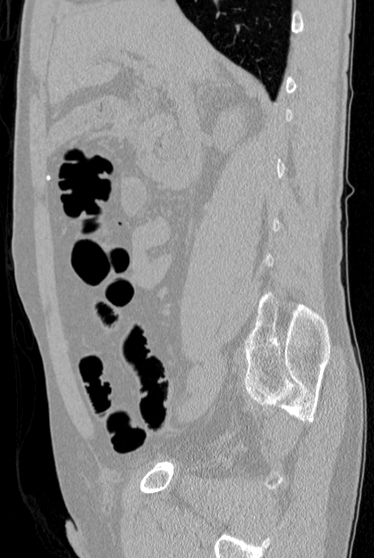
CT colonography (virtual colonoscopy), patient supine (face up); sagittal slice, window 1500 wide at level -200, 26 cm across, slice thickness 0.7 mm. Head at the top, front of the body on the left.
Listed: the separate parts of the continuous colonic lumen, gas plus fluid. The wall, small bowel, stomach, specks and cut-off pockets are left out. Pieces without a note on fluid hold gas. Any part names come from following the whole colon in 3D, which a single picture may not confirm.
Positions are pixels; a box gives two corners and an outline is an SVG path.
The plane lies 4 cm right of the midline. Colon lumen: 4 pieces.
1. Transverse colon running into the hepatic flexure: x1=59 y1=149 x2=112 y2=217; 2.1 cm wide.
2. Transverse colon: x1=72 y1=240 x2=109 y2=285; 2.4 cm wide.
3. Transverse colon near the hepatic flexure: x1=83 y1=220 x2=96 y2=231; 0.7 cm wide.
4. Transverse colon: x1=111 y1=248 x2=128 y2=272; 1.2 cm wide.